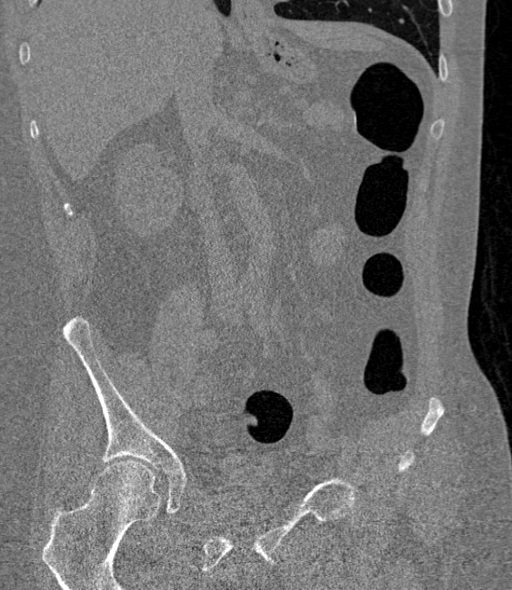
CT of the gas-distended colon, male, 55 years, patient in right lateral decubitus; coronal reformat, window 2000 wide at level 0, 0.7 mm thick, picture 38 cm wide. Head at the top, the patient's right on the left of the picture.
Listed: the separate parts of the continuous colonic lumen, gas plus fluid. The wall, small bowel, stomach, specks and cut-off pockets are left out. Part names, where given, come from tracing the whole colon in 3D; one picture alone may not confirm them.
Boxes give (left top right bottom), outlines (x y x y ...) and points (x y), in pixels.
The open lumen of the colon shows in 5 places.
| Part | Side | Place | Width | Content |
| --- | --- | --- | --- | --- |
| upper rectum or lowest sigmoid colon | near the midline | (245 390 292 442) | 2.6 cm | no fluid |
| splenic flexure | on the patient's left | (350 63 423 151) | 5.0 cm | filled with gas |
| descending colon | on the patient's left | (355 155 408 236) | 3.6 cm | gas only |
| descending colon | on the patient's left | (362 252 403 296) | 2.9 cm | gas-filled, no fluid |
| sigmoid colon near the descending colon | on the patient's left | (364 329 405 394) | 2.6 cm | gas only |